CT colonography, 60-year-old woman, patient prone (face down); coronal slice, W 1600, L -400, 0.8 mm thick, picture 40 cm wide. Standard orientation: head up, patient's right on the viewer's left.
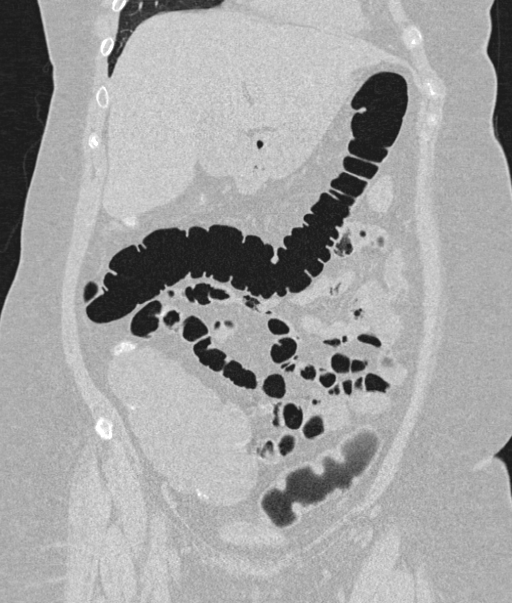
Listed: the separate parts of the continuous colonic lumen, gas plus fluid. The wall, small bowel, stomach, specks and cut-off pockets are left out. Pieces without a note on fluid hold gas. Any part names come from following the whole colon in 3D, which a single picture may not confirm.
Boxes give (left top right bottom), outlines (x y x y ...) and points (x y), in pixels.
The open lumen of the colon shows in 8 places.
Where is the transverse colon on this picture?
On the patient's right, (85 283 96 300), 0.8 cm wide; across the midline, outline (342 173 365 183 334 226 332 245 324 246 329 258 316 258 321 270 313 275 303 269 310 281 301 290 286 286 283 295 274 291 264 297 246 285 233 286 232 274 219 281 205 270 195 277 189 270 117 318 95 321 88 315 87 307 109 290 106 274 118 273 109 266 113 257 130 246 140 252 139 245 145 247 145 238 156 230 176 228 187 238 192 227 207 232 213 225 232 227 240 231 242 244 252 235 269 245 269 261 276 264 278 249 287 249 284 239 293 228 309 225 304 216 314 213 322 193 337 201 330 190 348 195 331 185), 3.9 cm wide; on the patient's right, (100 230 112 239), 0.7 cm wide, part gas, part fluid; on the patient's right, outline (111 216 118 221 123 220 125 218 144 221 145 228 135 229 133 232 130 232 128 234 119 233 117 230 112 229 114 227 113 225 108 223 112 218), 1.1 cm wide, fluid-filled, almost no gas, untagged (40 HU); on the patient's left, outline (347 157 369 163 377 168 369 178 354 173 347 170 344 166 344 159), 1.1 cm wide; splenic flexure running into the transverse colon, on the patient's left, (349 73 406 161), 3.5 cm wide.
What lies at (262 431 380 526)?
Sigmoid colon, 2.8 cm wide, both gas and fluid.
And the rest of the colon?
Stretch from the ascending colon to the cecum, on the patient's right, outline (123 341 156 349 168 362 180 362 202 386 199 393 213 406 232 405 247 419 252 435 246 445 251 452 246 455 253 476 242 499 230 504 202 500 191 485 172 478 146 447 139 433 138 415 108 382 108 371 114 362 112 351), 6.5 cm wide, filled with fluid, untagged (40 HU).